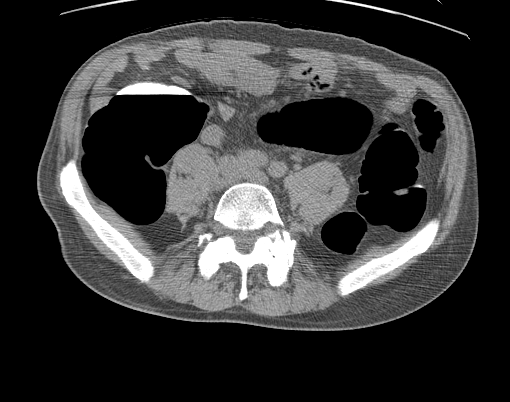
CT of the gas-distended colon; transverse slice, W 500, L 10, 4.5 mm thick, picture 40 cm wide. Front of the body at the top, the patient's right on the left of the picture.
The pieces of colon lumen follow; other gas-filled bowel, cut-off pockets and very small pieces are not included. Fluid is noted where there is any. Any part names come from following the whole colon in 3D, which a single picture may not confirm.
Positions are pixels; a box gives two corners and an outline is an SVG path.
Patient prone (lying on the front): fluid settles along the anterior wall.
Level: about 1 cm below the iliac crests. The open lumen of the colon shows in 5 places.
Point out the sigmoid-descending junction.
On the patient's left, x1=322 y1=213 x2=364 y2=250, 2.6 cm wide.
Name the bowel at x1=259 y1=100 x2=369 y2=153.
Sigmoid colon, 4.2 cm wide.
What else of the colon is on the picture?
Cecum near the ascending colon, on the patient's right, outline M137 84L182 89L204 114L196 136L163 163H154L148 152L142 155L153 171L163 174L165 185L161 212L144 223L130 220L101 198L83 167L89 154L83 140L91 127L90 120L118 92Z, 5.4 cm wide, fluid fills about 5%, contrast-tagged, about 940 HU, up to 10 mm deep, fluid at x1=118 y1=84 x2=189 y2=96.
Transverse colon, on the patient's left, x1=357 y1=132 x2=424 y2=230, 3.2 cm wide.
Sigmoid colon, on the patient's left, outline M419 102H424L433 106L431 108V111L434 114L439 113L441 117L437 121L442 127L437 130L433 144L428 148H425L422 145L421 141V139L426 138L428 134L425 131L419 129L416 122L418 115L414 112L415 105Z, 1.6 cm wide.
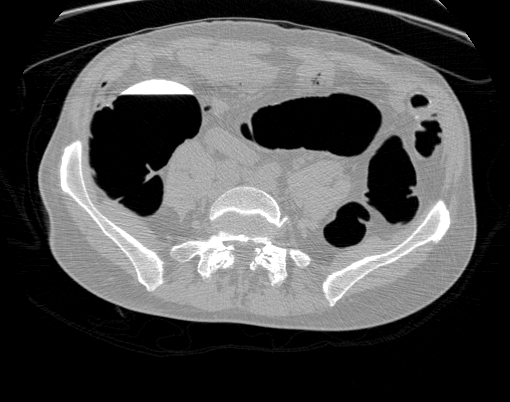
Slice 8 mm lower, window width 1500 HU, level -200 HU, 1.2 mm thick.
Colon lumen: 7 pieces.
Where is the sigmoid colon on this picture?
Near the midline, x1=241 y1=124 x2=251 y2=139, 0.5 cm wide; on the patient's left, x1=252 y1=94 x2=380 y2=155, 4.7 cm wide; on the patient's left, x1=411 y1=95 x2=427 y2=106, 0.8 cm wide; on the patient's left, x1=416 y1=121 x2=440 y2=156, 1.4 cm wide.
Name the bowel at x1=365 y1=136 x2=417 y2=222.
Transverse colon, 3.4 cm wide.
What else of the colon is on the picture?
Cecum, on the patient's right, outline M149 80L171 81L190 90L199 107L200 124L192 137L174 148L164 165L155 170L147 162L144 164L149 171L142 183L157 175L162 194L158 207L141 215L120 202L123 195L113 198L97 183V173L90 163V139L94 137L91 124L95 113L106 107L113 110V102L121 92Z, 5.9 cm wide, 10% of it is fluid, contrast-tagged, about 970 HU, up to 13 mm deep, fluid at x1=121 y1=80 x2=192 y2=96.
Sigmoid-descending junction, on the patient's left, x1=324 y1=202 x2=368 y2=246, 2.4 cm wide.
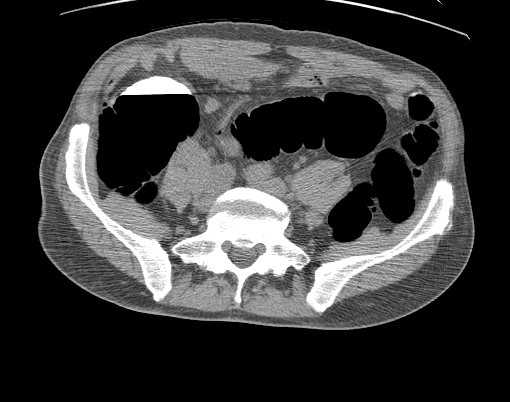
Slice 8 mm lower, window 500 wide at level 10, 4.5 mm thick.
Colon lumen: 7 pieces.
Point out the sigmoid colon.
On the patient's left, x1=232 y1=93 x2=384 y2=159, 4.4 cm wide; on the patient's left, outline M420 126H425L430 131H432L435 134L431 137L436 142L434 148L430 150L422 162L418 163L413 160L410 156L405 145L408 143L405 139H408L414 145H418L421 142V140L416 135V133L419 130Z, 1.3 cm wide; on the patient's left, x1=410 y1=97 x2=430 y2=118, 1.5 cm wide.
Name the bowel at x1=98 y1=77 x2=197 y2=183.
Cecum, 5.6 cm wide, about 10% fluid, contrast-tagged, about 1010 HU, up to 16 mm deep, fluid at x1=122 y1=77 x2=190 y2=96.
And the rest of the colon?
Cecum, on the patient's right, x1=138 y1=185 x2=153 y2=199, 0.9 cm wide.
Sigmoid-descending junction, on the patient's left, outline M362 187L367 189L368 193L363 194L370 201H360L359 203L369 212V220L356 232L354 237L345 239L339 237L329 222L330 214L352 192Z, 2.5 cm wide.
Transverse colon, on the patient's left, x1=373 y1=162 x2=412 y2=219, 2.6 cm wide.